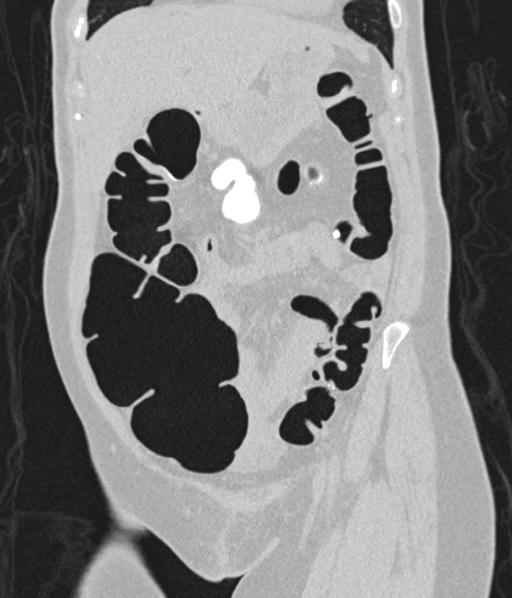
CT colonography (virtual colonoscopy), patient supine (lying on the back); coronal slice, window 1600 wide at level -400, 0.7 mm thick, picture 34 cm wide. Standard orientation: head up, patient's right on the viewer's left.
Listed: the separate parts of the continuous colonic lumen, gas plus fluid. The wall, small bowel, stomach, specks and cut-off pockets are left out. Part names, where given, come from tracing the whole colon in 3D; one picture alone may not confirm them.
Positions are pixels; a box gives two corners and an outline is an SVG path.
Colon lumen: 13 pieces.
Stretch from the ascending colon to the cecum, on the patient's right, at outline M108 253L145 272L131 295L133 299L141 296L153 276L178 290L174 299L177 304L186 295H200L208 301L217 319L233 332L237 370L217 386L230 385L237 391L247 421L232 460L219 471H193L173 456L158 454L137 438L131 423L134 407L152 396L154 388L128 405L112 403L100 388L87 355V345L99 335L95 332L86 337L82 329L94 260Z: 6.2 cm wide, gas only. Transverse colon near the right colic (hepatic) flexure, on the patient's right, at outline M121 153H130L148 174L160 177L146 179V184L167 186L165 195L146 198L152 203L166 202L170 213L155 229L157 232L168 230L170 240L148 263L145 253L136 259L115 246L113 238L118 232L111 228L108 220L110 199L119 201L123 197L120 193L110 195L106 190L112 173L127 175L116 166Z: 2.9 cm wide, gas-filled, no fluid. Right colic (hepatic) flexure, on the patient's right, at outline M169 109H181L189 113L199 130L195 162L182 178H176L162 164L152 162L134 147L138 140H143L152 147L148 126L157 114Z: 3.2 cm wide, no fluid. Transverse colon, on the patient's right, at x1=158 y1=244 x2=196 y2=285: 2.1 cm wide, gas only. Transverse colon, near the midline, at outline M231 159L237 160L242 165L244 173L253 182L252 191L257 199L258 210L254 218L249 220L238 221L227 217L223 210L225 198L233 189L236 180H230L224 187H217L212 181L214 171Z: 2.2 cm wide, filled with fluid, contrast-tagged, about 1120 HU. Transverse colon, near the midline, at x1=278 y1=162 x2=298 y2=193: 1.3 cm wide, no fluid. Sigmoid colon, near the midline, at outline M314 388H322L327 391V394L334 400L333 410L326 420L322 418L319 421L321 427H318L309 418L304 419V424L312 436L309 443H291L281 437L280 427L283 419L293 406L306 401L308 391Z: 1.8 cm wide, no fluid. Left colic (splenic) flexure, on the patient's left, at x1=318 y1=73 x2=351 y2=95: 1.3 cm wide, gas only. Sigmoid colon, on the patient's left, at outline M365 293L374 295L380 311L376 316L378 306L373 304L369 309L370 319L352 322L358 328H368V339L361 344L366 353L360 363L361 370L356 381L351 387L341 389L332 378H326L324 366L326 363L334 362L339 371L347 370V363L340 359L336 352L346 350L348 346L345 343L339 344L337 335L339 327L344 324L356 301Z: 1.4 cm wide, gas only. Transverse colon near the left colic (splenic) flexure, on the patient's left, at outline M350 97H355L357 100H360L365 107V116L368 117L370 115L367 118L368 133L351 141L346 138L339 126L332 121L327 113V109L338 105Z: 2.0 cm wide, filled with gas. Transverse colon, on the patient's left, at x1=338 y1=222 x2=350 y2=241: 0.7 cm wide, filled with gas. Transverse colon, on the patient's left, at x1=351 y1=167 x2=391 y2=258: 2.4 cm wide, filled with gas. Transverse colon, on the patient's left, at x1=356 y1=148 x2=381 y2=163: 0.8 cm wide, gas-filled, no fluid.